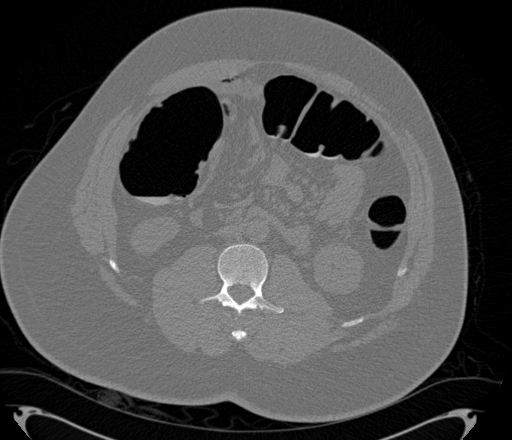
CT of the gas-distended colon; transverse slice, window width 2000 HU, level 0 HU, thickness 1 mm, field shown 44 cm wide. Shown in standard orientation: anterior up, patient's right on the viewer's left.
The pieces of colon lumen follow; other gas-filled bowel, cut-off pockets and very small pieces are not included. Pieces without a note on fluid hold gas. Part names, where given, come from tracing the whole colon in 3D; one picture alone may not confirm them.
In pixels: boxes by their left, top, right and bottom edges, outlines as x,y pairs in turn, points as (x, y).
The fluid lies against the posterior wall of the bowel, so the patient is supine (face up).
Level: about 7 cm above the top of the iliac crests. Colon lumen: 5 pieces.
1. Ascending colon near the cecum, on the patient's right: (l=120, t=87, r=222, b=204); 6.0 cm wide; about 5% fluid, contrast-tagged, about 210 HU, up to 10 mm deep, fluid at (l=133, t=193, r=182, b=204).
2. Transverse colon, on the patient's left: (l=263, t=76, r=315, b=138); 3.4 cm wide.
3. Transverse colon, on the patient's left: outline (321,92,332,97,331,110,346,101,364,115,366,122,371,120,377,128,377,138,357,158,348,159,341,153,335,159,310,157,291,142); 4.2 cm wide; about 5% fluid, tagged bright, near 340 HU, up to 7 mm deep, fluid at (l=305, t=151, r=325, b=158) and (l=329, t=154, r=338, b=159).
4. Descending colon, on the patient's left: (l=369, t=196, r=405, b=225); 2.5 cm wide.
5. Descending colon, on the patient's left: (l=371, t=231, r=398, b=248); 1.3 cm wide.
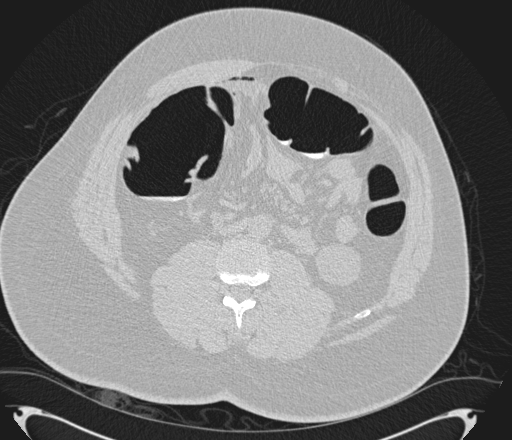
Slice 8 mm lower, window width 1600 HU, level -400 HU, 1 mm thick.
The open lumen of the colon shows in 5 places.
1. Ascending colon near the cecum, on the patient's right: (l=124, t=86, r=224, b=200); 5.7 cm wide; a little fluid, tagged bright, near 200 HU, up to 5 mm deep, fluid at (l=146, t=195, r=184, b=200).
2. Upper cecum or lowest ascending colon, near the midline: outline (214,87,223,89,230,97,232,104,231,105,233,120,233,123,231,125,222,115,217,104,212,98,211,88); 1.3 cm wide.
3. Transverse colon, on the patient's left: outline (285,77,306,83,305,105,314,88,351,105,367,121,358,135,370,129,371,138,354,151,331,153,326,146,325,154,318,158,293,148,291,137,278,138,264,113,271,107,271,86); 4.4 cm wide; a little fluid, tagged bright, near 440 HU, up to 7 mm deep, fluid at (l=303, t=151, r=325, b=158).
4. Descending colon, on the patient's left: (l=366, t=202, r=404, b=235); 2.5 cm wide.
5. Descending colon, on the patient's left: (l=368, t=165, r=398, b=200); 2.3 cm wide.
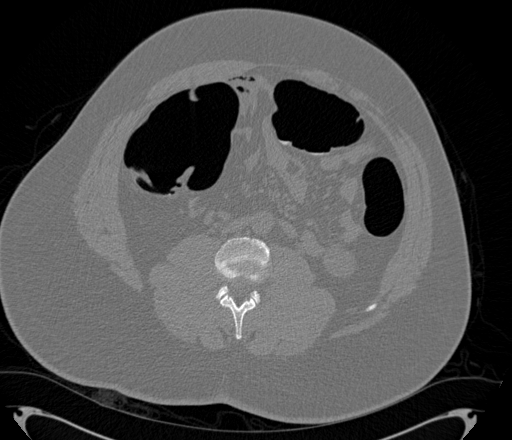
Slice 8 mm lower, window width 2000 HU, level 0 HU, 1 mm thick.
The open lumen of the colon shows in 3 places.
1. Ascending colon near the cecum, on the patient's right: (l=124, t=83, r=238, b=193); 5.9 cm wide.
2. Transverse colon, on the patient's left: (l=272, t=80, r=363, b=154); 5.1 cm wide; gas-filled; some tagged residue lies along the wall.
3. Descending colon, on the patient's left: (l=363, t=158, r=403, b=235); 3.2 cm wide.